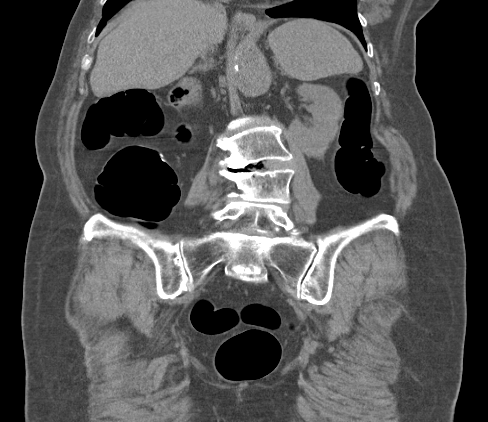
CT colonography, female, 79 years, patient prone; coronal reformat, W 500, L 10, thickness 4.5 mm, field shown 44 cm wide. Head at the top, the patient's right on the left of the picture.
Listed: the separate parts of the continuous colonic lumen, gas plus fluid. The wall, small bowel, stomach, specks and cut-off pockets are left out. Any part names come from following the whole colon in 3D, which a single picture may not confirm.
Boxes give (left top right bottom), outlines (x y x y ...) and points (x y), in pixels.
Colon lumen: 6 pieces.
Right colic (hepatic) flexure, on the patient's right, at outline (131 90 143 90 152 95 162 117 160 127 154 133 143 131 150 117 148 114 142 119 138 133 128 133 127 126 124 125 118 135 109 131 102 146 87 146 82 139 82 130 91 108 102 99 118 93 127 98 126 92): 3.0 cm wide, no fluid. Upper cecum or lowest ascending colon, on the patient's right, at (96 152 179 220): 5.6 cm wide, gas-filled, no fluid. Rectum near the sigmoid colon at (191 303 236 332): 2.0 cm wide, filled with gas. Rectum, near the midline, at (216 330 280 379): 4.2 cm wide, gas only. Sigmoid colon, near the midline, at (243 306 278 326): 1.6 cm wide, gas-filled, no fluid. Descending colon running into the left colic (splenic) flexure, on the patient's left, at outline (354 82 364 86 370 104 367 126 370 146 361 144 359 149 371 153 371 157 363 161 366 163 375 160 372 167 374 173 379 166 382 168 378 187 369 194 364 193 362 188 354 192 346 189 336 170 336 157 343 147 340 143 342 126 348 119 345 117 346 104 355 94 351 92 351 84): 2.9 cm wide, gas only.